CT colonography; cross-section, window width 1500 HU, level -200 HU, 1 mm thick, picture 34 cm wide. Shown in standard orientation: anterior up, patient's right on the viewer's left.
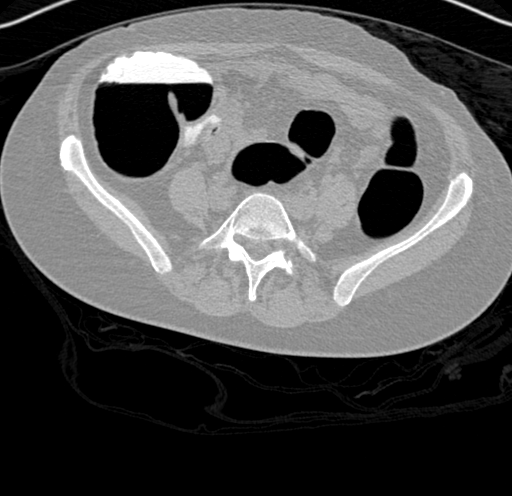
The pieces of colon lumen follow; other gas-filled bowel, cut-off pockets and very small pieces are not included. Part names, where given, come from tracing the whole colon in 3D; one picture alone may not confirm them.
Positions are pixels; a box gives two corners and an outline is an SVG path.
Position: prone, as the fluid layers on the anterior side.
The slice lies about 2 cm below the top of the iliac crests. 5 separate pieces of colon lumen.
1. Stretch from the ascending colon to the cecum, on the patient's right: x1=93 y1=52 x2=211 y2=176; 5.3 cm wide; 25% of it is fluid, tagged bright, near 610 HU, up to 23 mm deep, fluid at x1=101 y1=52 x2=211 y2=85.
2. Sigmoid colon, near the midline: x1=232 y1=143 x2=304 y2=185; 2.6 cm wide; gas only.
3. Sigmoid colon, on the patient's left: x1=289 y1=111 x2=334 y2=156; 2.6 cm wide; no fluid.
4. Sigmoid-descending junction, on the patient's left: x1=358 y1=170 x2=422 y2=237; 3.6 cm wide; gas only.
5. Sigmoid-descending junction, on the patient's left: x1=386 y1=118 x2=415 y2=166; 1.7 cm wide; gas only.